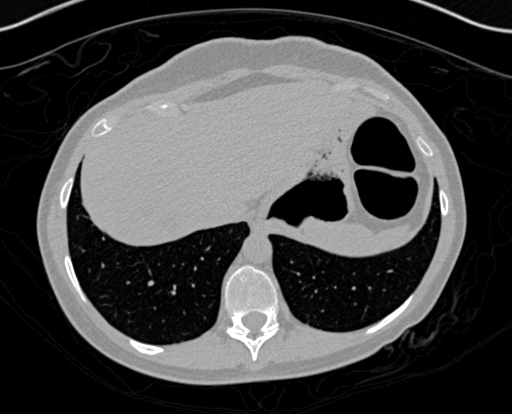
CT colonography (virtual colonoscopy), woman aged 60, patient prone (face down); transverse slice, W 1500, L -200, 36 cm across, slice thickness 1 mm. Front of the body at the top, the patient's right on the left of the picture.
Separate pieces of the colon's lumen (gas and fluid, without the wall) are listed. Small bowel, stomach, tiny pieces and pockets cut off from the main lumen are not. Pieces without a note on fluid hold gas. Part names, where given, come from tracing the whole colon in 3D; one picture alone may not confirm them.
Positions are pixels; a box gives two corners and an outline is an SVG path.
The slice lies about 17 cm above the top of the iliac crests. The open lumen of the colon shows in 2 places.
1. Splenic flexure, on the patient's left: x1=351 y1=118 x2=414 y2=171; 3.2 cm wide.
2. Descending colon running into the splenic flexure, on the patient's left: x1=354 y1=170 x2=417 y2=218; 3.0 cm wide.
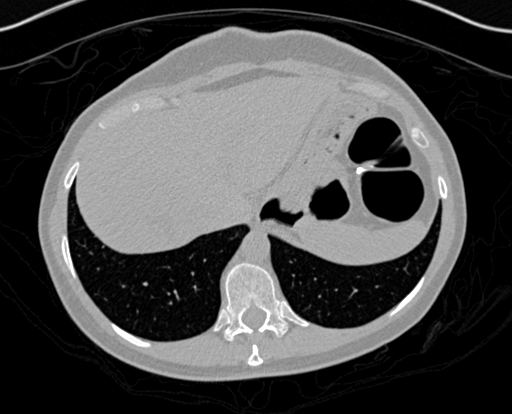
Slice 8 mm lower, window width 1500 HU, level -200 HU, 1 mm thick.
The open lumen of the colon shows in 2 places.
1. Splenic flexure, on the patient's left: x1=349 y1=118 x2=409 y2=166; 2.6 cm wide.
2. Descending colon running into the splenic flexure, on the patient's left: x1=362 y1=171 x2=423 y2=221; 3.5 cm wide.
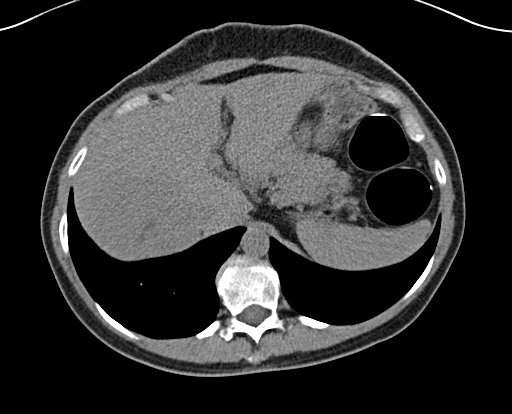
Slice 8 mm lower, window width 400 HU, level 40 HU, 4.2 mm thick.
Colon lumen: 2 pieces.
1. Splenic flexure running into the transverse colon, on the patient's left: x1=350 y1=117 x2=405 y2=168; 3.4 cm wide.
2. Descending colon near the splenic flexure, on the patient's left: x1=368 y1=170 x2=429 y2=223; 3.6 cm wide.